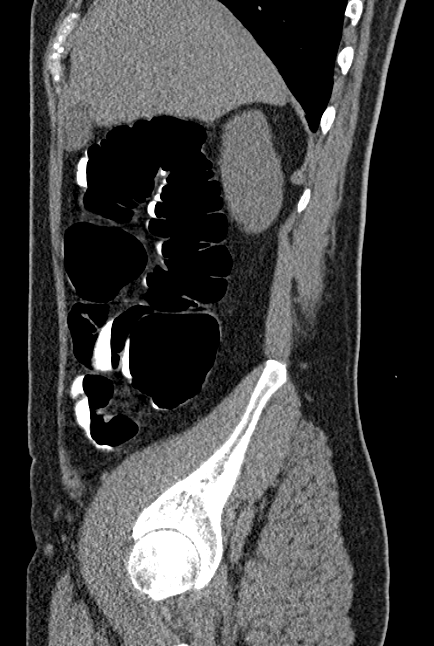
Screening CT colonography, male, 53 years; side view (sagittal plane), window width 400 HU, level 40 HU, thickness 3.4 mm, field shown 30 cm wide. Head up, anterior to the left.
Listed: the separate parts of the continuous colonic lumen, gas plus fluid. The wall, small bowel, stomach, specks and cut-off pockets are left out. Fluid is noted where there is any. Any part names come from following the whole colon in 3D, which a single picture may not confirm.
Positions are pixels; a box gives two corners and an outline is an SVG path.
Position: prone, as the fluid layers on the anterior side.
The plane lies 8 cm right of the midline. Colon lumen: 3 pieces.
1. Transverse colon: x1=65 y1=225 x2=145 y2=300; 4.5 cm wide.
2. Stretch from the hepatic flexure to the upper cecum or lowest ascending colon: outline M156 118L202 129L198 152L209 163L203 171L211 172L205 182L215 181L220 199V206L203 216L220 214L225 220L221 239H197L196 245H205L194 250L225 249L228 272L206 275L223 280V292L213 301L180 293L179 300L194 303L180 309L156 307L148 283L157 268L171 271L166 262L171 257L159 247L173 236L150 230L152 220L169 219L152 216L149 206L172 184L167 179L173 171L159 164L143 199L128 198L133 206L111 198L129 212L121 220L87 204L89 187L77 180L81 159L94 145L102 150L103 140L111 144L112 131Z; 3.9 cm wide; a little fluid, tagged (660 HU), up to 10 mm deep, fluid at x1=77 y1=157 x2=90 y2=186 and x1=149 y1=194 x2=164 y2=216.
3. Cecum: x1=123 y1=315 x2=217 y2=406; 5.5 cm wide; about 5% fluid, contrast-tagged, about 570 HU, fluid at x1=123 y1=343 x2=134 y2=381.